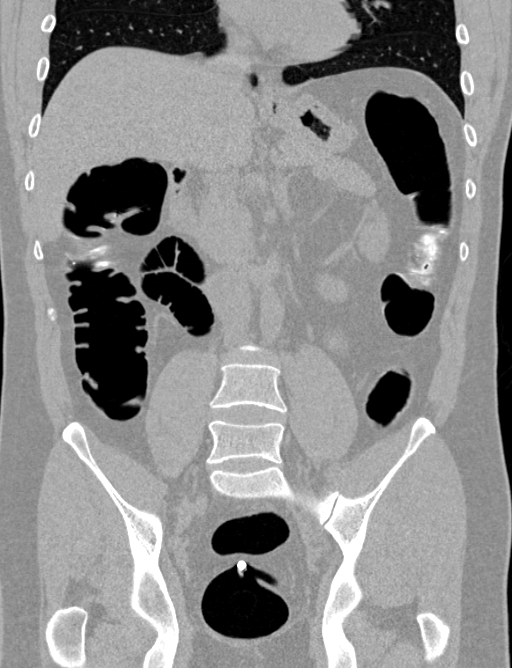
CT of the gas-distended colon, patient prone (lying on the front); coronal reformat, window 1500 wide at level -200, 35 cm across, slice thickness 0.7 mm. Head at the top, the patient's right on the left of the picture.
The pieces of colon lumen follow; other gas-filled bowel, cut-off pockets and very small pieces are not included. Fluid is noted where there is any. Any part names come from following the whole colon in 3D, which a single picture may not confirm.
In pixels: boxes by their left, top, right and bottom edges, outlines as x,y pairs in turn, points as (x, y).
7 separate pieces of colon lumen.
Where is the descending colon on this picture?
On the patient's left, outline (377,93,412,98,433,118,448,174,446,222,420,218,415,199,420,192,404,193,398,188,374,144,366,123,366,108), 4.3 cm wide; on the patient's left, (l=367, t=372, r=409, b=424), 2.3 cm wide; on the patient's left, (l=381, t=274, r=433, b=335), 3.0 cm wide.
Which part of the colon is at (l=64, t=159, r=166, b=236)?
Hepatic flexure, 3.2 cm wide.
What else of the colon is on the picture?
Ascending colon, on the patient's right, (l=67, t=265, r=146, b=419), 3.5 cm wide.
Rectum, near the midline, (l=202, t=565, r=287, b=637), 4.1 cm wide, gas, with bright residue at its wall.
Sigmoid colon near the rectum, near the midline, (l=212, t=513, r=288, b=554), 2.6 cm wide.